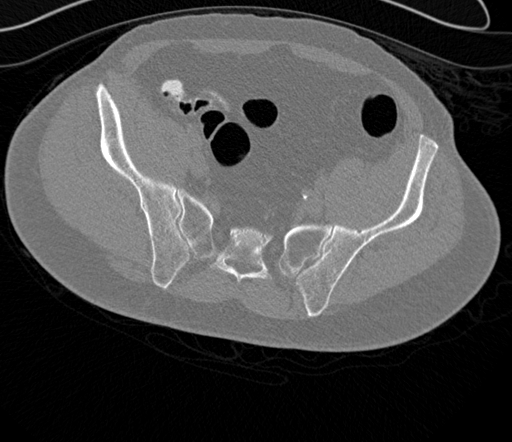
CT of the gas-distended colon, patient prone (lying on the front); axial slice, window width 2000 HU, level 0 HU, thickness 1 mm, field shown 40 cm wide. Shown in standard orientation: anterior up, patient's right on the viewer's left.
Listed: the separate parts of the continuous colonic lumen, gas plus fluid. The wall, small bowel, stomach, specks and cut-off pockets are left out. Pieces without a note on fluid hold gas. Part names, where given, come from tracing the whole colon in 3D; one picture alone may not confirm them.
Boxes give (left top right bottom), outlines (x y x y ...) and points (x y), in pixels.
Height: about 6 cm below the iliac crests. 3 separate pieces of colon lumen.
| Part | Side | Place | Width |
| --- | --- | --- | --- |
| sigmoid colon | on the patient's right | (211 123 249 165) | 2.6 cm |
| sigmoid colon | near the midline | (243 100 276 126) | 2.0 cm |
| sigmoid colon | on the patient's left | (362 95 396 136) | 2.6 cm |
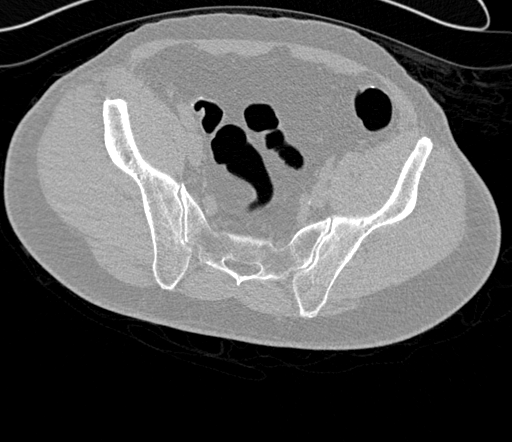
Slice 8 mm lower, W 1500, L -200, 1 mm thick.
The open lumen of the colon shows in 4 places.
| Part | Side | Place | Width |
| --- | --- | --- | --- |
| sigmoid colon near the rectum | near the midline | outline (226 125 242 130 245 143 250 145 261 159 271 185 269 199 263 203 258 203 258 192 251 182 231 172 226 163 219 163 215 159 211 142 217 132) | 2.6 cm |
| sigmoid colon | near the midline | (244 104 277 131) | 2.0 cm |
| sigmoid colon | near the midline | outline (278 130 282 135 283 144 292 147 301 156 302 164 300 166 296 167 290 165 280 155 279 149 275 147 269 148 267 146 267 135) | 1.2 cm |
| sigmoid colon | on the patient's left | (355 89 390 130) | 2.6 cm |
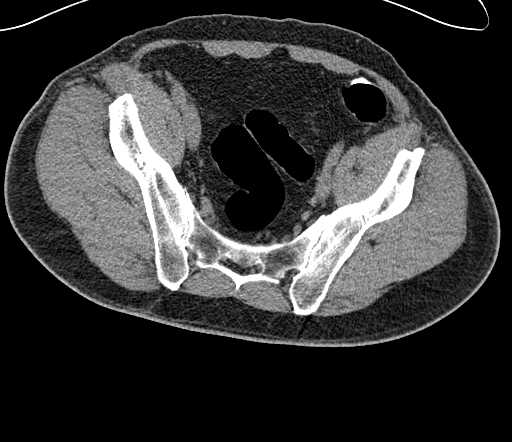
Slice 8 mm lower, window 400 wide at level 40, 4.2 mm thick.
Colon lumen: 3 pieces.
| Part | Side | Place | Width | Content |
| --- | --- | --- | --- | --- |
| sigmoid colon near the rectum | near the midline | outline (230 127 242 128 247 133 281 183 280 205 262 224 239 225 227 210 233 196 239 193 249 196 251 193 248 187 221 169 213 152 216 140) | 3.3 cm | gas |
| sigmoid colon | near the midline | outline (252 112 269 115 277 125 285 129 287 136 312 160 311 172 307 177 301 179 290 173 262 146 253 130 247 125 247 118) | 2.2 cm | gas |
| sigmoid colon | on the patient's left | (346 79 384 120) | 2.4 cm | fluid fills about 10%, tagged bright, near 710 HU, up to 5 mm deep, fluid at (351 79 370 85) |